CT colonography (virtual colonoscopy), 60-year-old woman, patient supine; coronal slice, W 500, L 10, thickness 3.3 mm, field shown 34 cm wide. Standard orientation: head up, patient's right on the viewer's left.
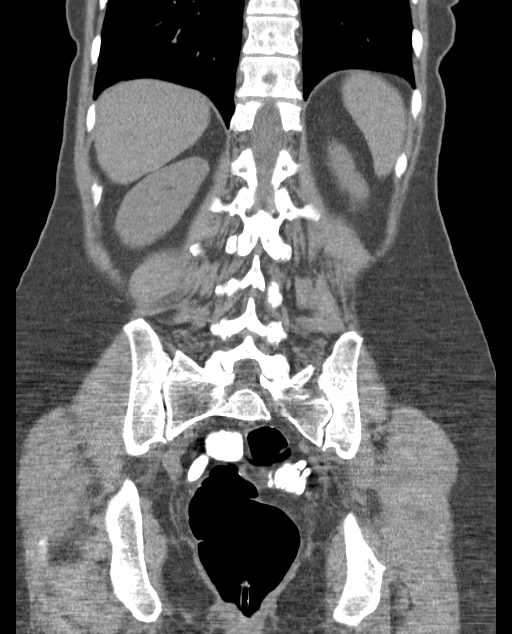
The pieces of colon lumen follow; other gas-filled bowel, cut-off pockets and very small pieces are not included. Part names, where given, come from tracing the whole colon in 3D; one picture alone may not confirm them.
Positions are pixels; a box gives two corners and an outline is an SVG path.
The open lumen of the colon shows in 4 places.
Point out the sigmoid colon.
Near the midline, x1=206 y1=432 x2=241 y2=460, 1.7 cm wide, filled with fluid, tagged (1330 HU); near the midline, outline M296 463H299L301 467L297 468L296 471L300 474V477L303 478L304 482L303 489L301 491L286 489L281 484L277 486L271 484L279 470L282 469L285 465H290L291 467Z, 1.4 cm wide, filled with fluid, tagged bright, near 1210 HU.
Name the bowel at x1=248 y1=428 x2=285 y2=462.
Rectosigmoid region, 1.9 cm wide, gas only.
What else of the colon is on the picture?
Rectum, near the midline, outline M217 468L230 469L252 486L255 495H249L247 500L279 510L295 527L298 537L287 569L248 614L252 587L249 577L242 576L237 584V603L233 598L225 599L201 558L199 544L205 539L195 535L190 523L191 503Z, 5.0 cm wide, no fluid.